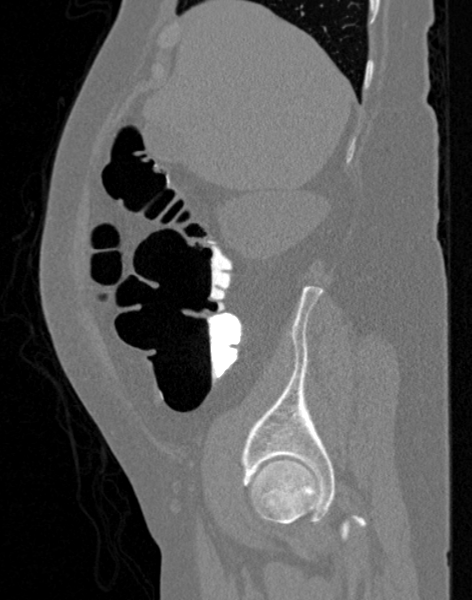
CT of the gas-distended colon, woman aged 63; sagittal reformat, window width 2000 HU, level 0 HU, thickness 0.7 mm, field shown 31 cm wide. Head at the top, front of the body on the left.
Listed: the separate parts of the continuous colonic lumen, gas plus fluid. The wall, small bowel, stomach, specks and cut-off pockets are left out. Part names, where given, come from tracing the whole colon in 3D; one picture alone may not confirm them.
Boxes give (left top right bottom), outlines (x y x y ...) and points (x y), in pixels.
The fluid lies against the posterior wall of the bowel, so the patient is supine.
The plane lies 9 cm right of the midline. The open lumen of the colon shows in 6 places.
1. Transverse colon: (91 250 121 284); 1.9 cm wide; no fluid.
2. Transverse colon: (92 225 118 248); 1.5 cm wide; no fluid.
3. Hepatic flexure running into the ascending colon: outline (124 128 133 128 141 137 143 149 134 150 131 154 136 157 145 155 139 158 144 163 153 161 151 170 164 175 163 188 173 191 172 198 152 219 145 212 161 195 159 193 136 211 127 208 122 198 112 197 103 183 103 171 111 162 112 148); 2.8 cm wide; no fluid.
4. Stretch from the ascending colon to the cecum: outline (164 229 178 233 188 247 218 248 231 263 230 281 220 299 220 311 207 307 198 311 183 307 179 311 194 319 236 317 241 325 235 360 209 384 200 403 185 411 173 409 158 386 154 364 148 357 156 354 155 348 142 349 127 343 115 325 120 314 142 308 140 302 118 305 116 293 121 283 132 275 154 290 160 286 158 281 137 273 134 256 144 240); 4.6 cm wide; 20% of it is fluid, contrast-tagged, about 1810 HU, up to 25 mm deep, fluid at (207 247 231 311) and (204 317 241 384).
5. Ascending colon: (162 200 182 222); 0.5 cm wide; filled with gas.
6. Ascending colon: (185 223 205 236); 0.8 cm wide; gas-filled, no fluid.